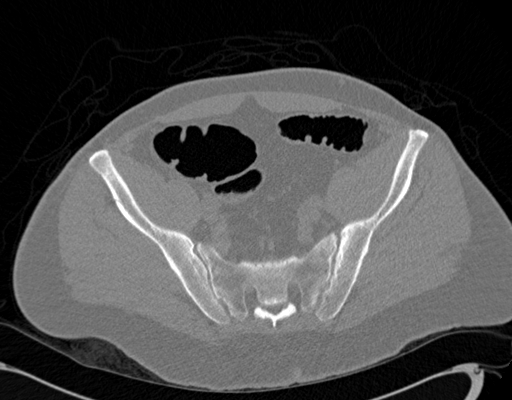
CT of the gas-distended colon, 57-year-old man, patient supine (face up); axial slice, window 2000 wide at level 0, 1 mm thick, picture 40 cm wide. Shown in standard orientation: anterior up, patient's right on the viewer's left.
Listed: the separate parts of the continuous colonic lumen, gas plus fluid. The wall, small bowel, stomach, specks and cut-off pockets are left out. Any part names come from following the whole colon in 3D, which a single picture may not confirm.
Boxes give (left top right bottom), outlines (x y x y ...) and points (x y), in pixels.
Level: about 8 cm below the top of the iliac crests. 2 separate pieces of colon lumen.
Colon, on the patient's right, at (154 125 256 181): 3.8 cm wide, gas-filled, no fluid. Colon, on the patient's left, at outline (303 115 311 119 331 116 359 119 363 126 366 124 359 148 347 150 343 145 338 149 334 147 333 142 326 143 328 140 326 135 319 143 316 143 312 141 309 133 304 136 303 140 282 134 280 122): 2.2 cm wide, no fluid.